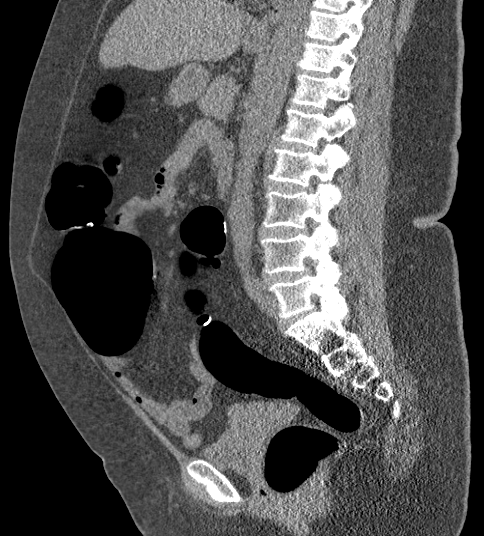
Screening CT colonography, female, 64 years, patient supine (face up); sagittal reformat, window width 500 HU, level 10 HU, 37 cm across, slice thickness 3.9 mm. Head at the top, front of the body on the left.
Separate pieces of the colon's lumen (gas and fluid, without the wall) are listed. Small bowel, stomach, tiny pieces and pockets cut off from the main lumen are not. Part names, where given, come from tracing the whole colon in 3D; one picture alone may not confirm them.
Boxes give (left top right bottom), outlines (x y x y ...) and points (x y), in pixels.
The plane lies 2 cm left of the midline. The open lumen of the colon shows in 7 places.
1. Loop of colon: outline (64 165 69 165 74 169 76 178 75 183 66 188 70 191 86 191 90 200 102 210 103 217 99 223 95 224 90 220 58 228 51 222 47 199 53 189 53 177); 2.8 cm wide; gas only.
2. Loop of colon: (53 230 156 354); 7.2 cm wide; a trace of fluid.
3. Loop of colon: outline (89 170 98 172 105 180 109 195 106 199 103 200 98 190 88 184 85 180 84 176); 1.2 cm wide; gas only.
4. Loop of colon: (97 92 116 114); 1.3 cm wide; no fluid.
5. Loop of colon: (181 207 227 253); 3.2 cm wide; a trace of fluid.
6. Loop of colon: outline (212 325 228 329 245 347 269 363 296 370 322 389 325 387 359 407 363 414 361 422 343 430 313 412 299 392 265 395 256 390 242 391 221 381 208 368 201 351 204 334); 3.2 cm wide; a little fluid, up to 5 mm deep, fluid at (357 407 363 422).
7. Rectum: outline (300 427 327 434 335 441 336 446 316 457 310 473 293 487 282 489 273 486 267 475 270 447 282 431); 3.5 cm wide; filled with gas.